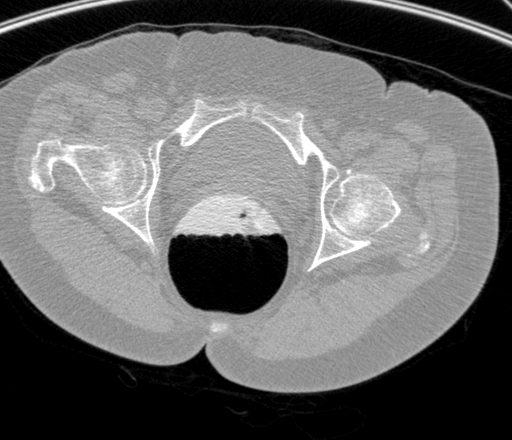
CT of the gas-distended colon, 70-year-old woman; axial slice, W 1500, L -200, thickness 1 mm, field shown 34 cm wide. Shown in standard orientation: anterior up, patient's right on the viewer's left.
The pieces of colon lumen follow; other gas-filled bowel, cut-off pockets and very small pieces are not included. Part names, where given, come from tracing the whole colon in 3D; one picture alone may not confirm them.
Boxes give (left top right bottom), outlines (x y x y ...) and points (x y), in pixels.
The fluid lies against the anterior wall of the bowel, so the patient is prone (face down).
Level: about 14 cm below the iliac crests. One piece of colon lumen.
1. Rectum: (169 196 286 312); 6.8 cm wide; fluid fills about 30%, contrast-tagged, about 310 HU, up to 29 mm deep, fluid at (174 196 283 238).
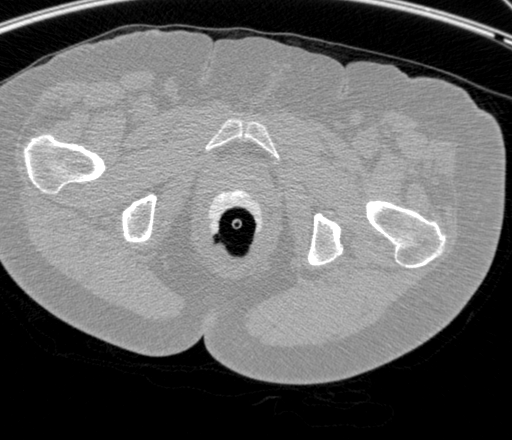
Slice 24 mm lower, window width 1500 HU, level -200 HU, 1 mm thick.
One piece of colon lumen.
1. Rectum: outline (236 209 243 209 247 212 254 223 253 231 250 233 252 234 249 239 251 240 250 243 246 244 247 247 243 254 232 253 227 248 226 243 221 239 217 241 215 239 221 237 221 218 227 211); 2.2 cm wide; gas, with bright residue at its wall.
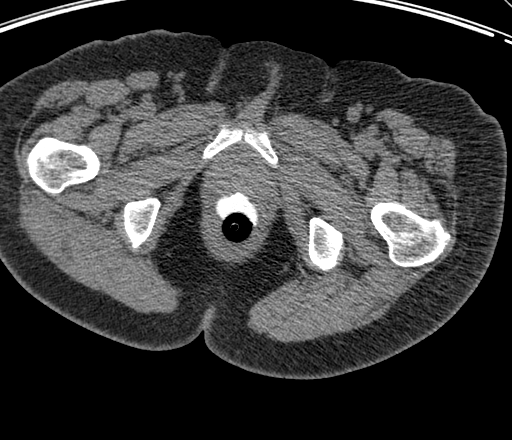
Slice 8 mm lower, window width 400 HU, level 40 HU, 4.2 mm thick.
Colon lumen: one piece.
1. Rectum: (224 215 248 238); 1.4 cm wide; gas-filled; some tagged residue lies along the wall.